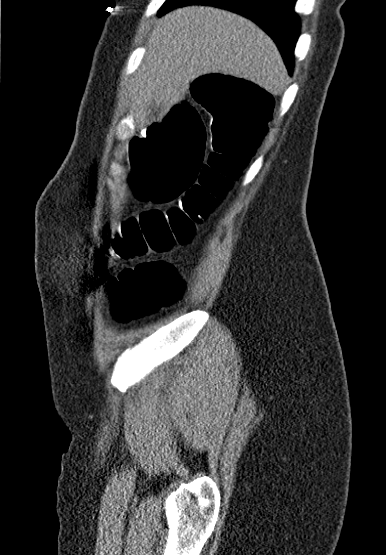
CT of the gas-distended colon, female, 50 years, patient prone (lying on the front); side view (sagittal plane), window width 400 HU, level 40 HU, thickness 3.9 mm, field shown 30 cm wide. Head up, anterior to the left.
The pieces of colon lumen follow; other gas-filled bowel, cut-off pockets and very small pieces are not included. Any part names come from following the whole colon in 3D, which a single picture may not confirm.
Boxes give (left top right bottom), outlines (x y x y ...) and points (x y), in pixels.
The plane lies 12 cm right of the midline. Colon lumen: 9 pieces.
1. Sigmoid colon: (109 262 181 317); 3.4 cm wide; no fluid.
2. Cecum: outline (132 219 135 220 138 231 146 248 140 253 134 252 130 255 124 256 121 255 115 247 118 238 123 243 126 242 122 227 124 224); 1.4 cm wide; gas-filled, no fluid.
3. Transverse colon: (130 105 204 201); 4.8 cm wide; a little fluid, tagged (860 HU), up to 5 mm deep, fluid at (142 129 147 135).
4. Upper cecum or lowest ascending colon: (140 212 172 250); 1.9 cm wide; filled with gas.
5. Upper cecum or lowest ascending colon: (169 211 191 241); 1.5 cm wide; filled with gas.
6. Ascending colon: outline (196 186 204 190 214 201 212 205 209 208 207 208 202 214 197 213 195 217 192 217 184 208 183 201 187 198 189 191); 1.8 cm wide; no fluid.
7. Right colic (hepatic) flexure running into the ascending colon: (191 75 273 156); 4.4 cm wide; no fluid.
8. Ascending colon: outline (205 166 230 182 220 196 213 194 210 189 200 182 200 177); 1.4 cm wide; no fluid.
9. Ascending colon: outline (211 154 224 157 246 158 247 161 240 169 236 177 233 178 219 169 213 167 209 163); 1.4 cm wide; gas-filled, no fluid.